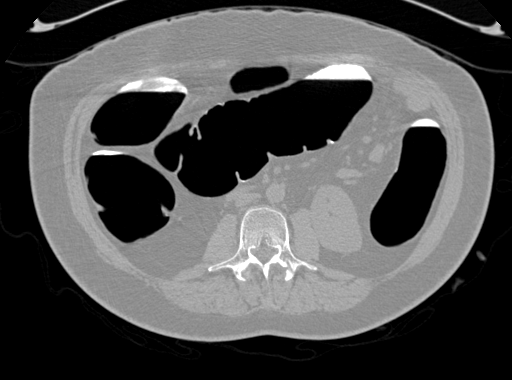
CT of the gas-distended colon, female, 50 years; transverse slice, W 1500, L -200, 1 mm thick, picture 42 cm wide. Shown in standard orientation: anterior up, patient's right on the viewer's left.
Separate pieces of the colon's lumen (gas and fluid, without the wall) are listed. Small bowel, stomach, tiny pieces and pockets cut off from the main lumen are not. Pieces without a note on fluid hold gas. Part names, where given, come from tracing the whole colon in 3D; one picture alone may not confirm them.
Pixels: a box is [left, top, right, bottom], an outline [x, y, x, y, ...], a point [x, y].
Position: prone, as the fluid layers on the anterior side.
Level: about 6 cm above the top of the iliac crests. Colon lumen: 5 pieces.
| Part | Side | Place | Width | Content |
| --- | --- | --- | --- | --- |
| ascending colon near the hepatic flexure | on the patient's right | [85, 150, 174, 241] | 5.1 cm | a little fluid, tagged (1160 HU), up to 5 mm deep, fluid at [93, 150, 119, 155] |
| transverse colon | on the patient's right | [91, 77, 186, 144] | 4.8 cm | about 20% fluid, tagged (500 HU), up to 15 mm deep, fluid at [118, 77, 186, 94] |
| transverse colon | across the midline | outline [339, 64, 364, 68, 370, 77, 371, 92, 337, 139, 328, 137, 324, 145, 314, 149, 303, 144, 302, 150, 294, 154, 276, 155, 268, 150, 267, 161, 252, 176, 242, 179, 236, 170, 236, 184, 212, 196, 195, 193, 180, 180, 178, 173, 184, 157, 181, 152, 173, 170, 158, 160, 158, 144, 187, 124, 188, 135, 192, 136, 195, 128, 196, 139, 200, 140, 200, 119, 214, 107, 235, 100, 248, 103] | 5.5 cm | fluid fills about 5%, contrast-tagged, about 900 HU, up to 15 mm deep, fluid at [305, 64, 370, 81] |
| sigmoid colon | near the midline | [231, 67, 287, 92] | 1.8 cm | gas |
| descending colon | on the patient's left | outline [422, 119, 435, 122, 444, 138, 444, 167, 419, 229, 400, 243, 385, 245, 371, 231, 371, 214, 398, 171, 406, 132] | 4.1 cm | a little fluid, tagged bright, near 780 HU, up to 8 mm deep, fluid at [412, 119, 438, 128] |
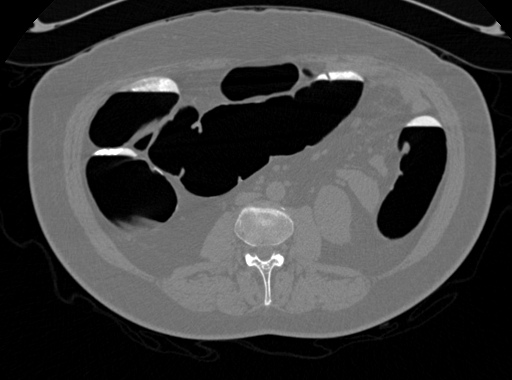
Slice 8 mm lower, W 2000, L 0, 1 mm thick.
6 separate pieces of colon lumen.
| Part | Side | Place | Width | Content |
| --- | --- | --- | --- | --- |
| ascending colon | on the patient's right | [86, 147, 176, 221] | 4.6 cm | fluid fills about 5%, contrast-tagged, about 1180 HU, up to 9 mm deep, fluid at [95, 147, 134, 157] |
| transverse colon | on the patient's right | outline [151, 77, 168, 78, 176, 85, 177, 99, 168, 112, 143, 123, 120, 145, 95, 144, 89, 131, 99, 109, 122, 88] | 3.5 cm | fluid fills about 20%, contrast-tagged, about 690 HU, up to 14 mm deep, fluid at [121, 77, 177, 93] |
| transverse colon | on the patient's right | [134, 134, 151, 149] | 0.8 cm | gas |
| transverse colon | across the midline | outline [345, 71, 362, 78, 360, 95, 350, 111, 315, 143, 290, 154, 270, 154, 266, 163, 245, 178, 238, 175, 236, 184, 225, 192, 195, 194, 181, 181, 183, 166, 178, 174, 173, 174, 149, 156, 162, 128, 184, 108, 192, 107, 197, 112, 190, 128, 197, 127, 200, 134, 202, 117, 216, 107, 262, 103, 281, 96, 293, 99, 319, 75] | 5.8 cm | a little fluid, tagged (880 HU), up to 10 mm deep, fluid at [316, 71, 362, 82] |
| sigmoid colon | near the midline | [221, 64, 297, 100] | 2.5 cm | gas |
| descending colon | on the patient's left | outline [421, 116, 434, 118, 444, 133, 443, 171, 418, 222, 405, 234, 389, 237, 378, 226, 378, 214, 399, 176, 404, 174, 400, 163, 411, 146, 404, 140, 400, 148, 400, 135, 409, 122] | 3.3 cm | about 5% fluid, contrast-tagged, about 800 HU, up to 11 mm deep, fluid at [407, 116, 441, 128] |
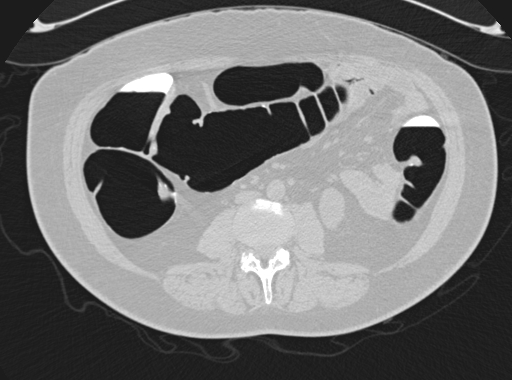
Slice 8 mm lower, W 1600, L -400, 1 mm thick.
Colon lumen: 8 pieces.
| Part | Side | Place | Width | Content |
| --- | --- | --- | --- | --- |
| ascending colon | on the patient's right | [84, 150, 174, 237] | 4.9 cm | gas |
| transverse colon | on the patient's right | outline [159, 73, 167, 75, 167, 92, 163, 93, 147, 133, 148, 152, 145, 153, 143, 148, 135, 150, 97, 144, 91, 136, 96, 115, 124, 85] | 4.1 cm | 20% of it is fluid, tagged (820 HU), up to 17 mm deep, fluid at [118, 73, 167, 93] |
| transverse colon | across the midline | outline [180, 95, 189, 97, 199, 109, 199, 117, 191, 120, 199, 127, 203, 126, 205, 116, 213, 112, 261, 107, 271, 115, 270, 105, 289, 102, 294, 104, 308, 133, 299, 103, 311, 96, 324, 126, 314, 134, 309, 132, 306, 141, 270, 156, 226, 186, 212, 191, 197, 190, 188, 184, 189, 175, 185, 174, 183, 179, 152, 158, 158, 153, 157, 134, 162, 121] | 5.3 cm | gas |
| sigmoid colon | across the midline | [214, 63, 322, 104] | 3.1 cm | gas |
| transverse colon | on the patient's left | outline [328, 88, 332, 90, 337, 102, 337, 110, 330, 119, 327, 118, 324, 108, 318, 96] | 1.3 cm | gas |
| transverse colon | on the patient's left | [337, 87, 344, 101] | 0.6 cm | gas |
| descending colon | on the patient's left | [394, 116, 444, 207] | 3.2 cm | fluid fills about 10%, contrast-tagged, about 800 HU, up to 10 mm deep, fluid at [404, 116, 438, 127] |
| descending colon | on the patient's left | [394, 202, 413, 220] | 1.3 cm | gas |